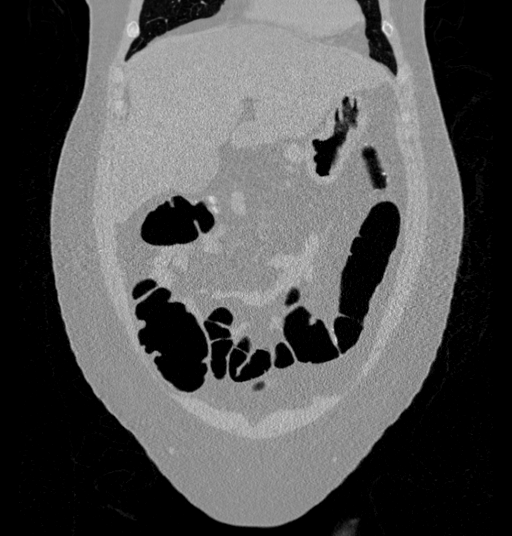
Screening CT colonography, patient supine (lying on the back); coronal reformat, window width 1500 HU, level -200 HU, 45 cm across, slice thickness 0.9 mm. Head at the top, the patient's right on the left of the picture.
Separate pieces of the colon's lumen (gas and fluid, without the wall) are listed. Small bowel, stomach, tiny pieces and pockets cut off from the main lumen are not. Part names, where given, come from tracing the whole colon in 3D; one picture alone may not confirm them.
Boxes give (left top right bottom), outlines (x y x y ...) and points (x y), in pixels.
The open lumen of the colon shows in 6 places.
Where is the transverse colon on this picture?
Transverse colon running into the hepatic flexure, on the patient's right, (142 196 213 245), 3.3 cm wide, filled with gas; on the patient's left, outline (299 307 308 312 308 325 311 326 318 320 323 324 337 351 337 356 320 362 310 360 305 362 298 359 286 338 284 326 286 317), 3.1 cm wide, gas only; on the patient's left, outline (381 202 391 202 395 206 398 232 382 277 367 301 357 339 341 352 334 323 340 317 350 318 340 311 342 273 348 257 353 254 354 239 362 236 361 226 371 209), 3.2 cm wide, filled with gas; splenic flexure running into the transverse colon, on the patient's left, outline (365 149 372 149 374 151 373 154 376 161 375 164 378 168 376 170 384 179 384 187 376 186 374 180 372 179 373 175 370 172 370 169 372 168 370 167 371 166 369 165 369 161 364 155), 0.8 cm wide, no fluid.
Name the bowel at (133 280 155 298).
Ascending colon near the cecum, 0.9 cm wide, gas only.
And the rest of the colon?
Cecum near the ascending colon, on the patient's right, outline (162 288 170 292 168 303 183 304 205 338 207 351 200 362 205 364 206 370 202 383 192 390 180 389 165 378 155 362 156 356 162 354 156 349 148 353 146 345 140 342 139 333 146 321 138 318 137 305), 4.2 cm wide, filled with gas.